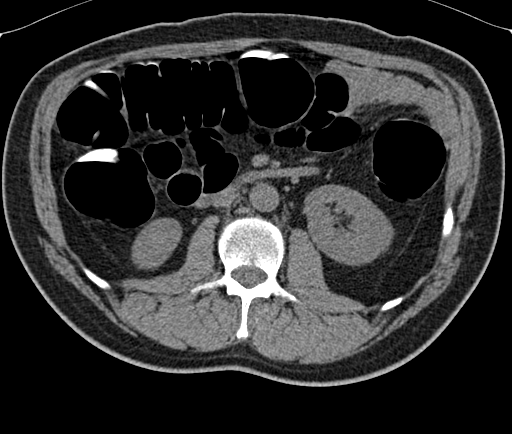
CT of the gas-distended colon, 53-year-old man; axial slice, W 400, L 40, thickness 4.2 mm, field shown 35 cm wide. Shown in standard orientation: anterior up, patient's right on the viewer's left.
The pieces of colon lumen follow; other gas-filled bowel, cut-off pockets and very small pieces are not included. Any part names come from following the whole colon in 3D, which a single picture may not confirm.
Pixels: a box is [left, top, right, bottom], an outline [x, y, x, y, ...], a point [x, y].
Position: prone (lying on the front), as the fluid layers on the front side.
Height: about 8 cm above the top of the iliac crests. The open lumen of the colon shows in 6 places.
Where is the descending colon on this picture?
On the patient's left, [375, 122, 444, 196], 3.9 cm wide, gas only.
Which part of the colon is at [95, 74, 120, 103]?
Transverse colon, 0.9 cm wide, filled with gas.
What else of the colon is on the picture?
Transverse colon, on the patient's right, outline [80, 88, 100, 97, 118, 114, 126, 129, 125, 138, 120, 144, 96, 145, 108, 127, 106, 122, 98, 126, 85, 143, 63, 133, 58, 119, 61, 108], 2.8 cm wide, no fluid.
Ascending colon, on the patient's right, [66, 149, 152, 225], 3.6 cm wide, fluid fills about 5%, tagged bright, near 740 HU, up to 10 mm deep, fluid at [79, 149, 107, 163].
Transverse colon, on the patient's right, [123, 60, 242, 132], 3.0 cm wide, no fluid.
Transverse colon, near the midline, [240, 51, 307, 125], 4.2 cm wide, 10% of it is fluid, tagged bright, near 460 HU, up to 7 mm deep, fluid at [244, 51, 286, 60].